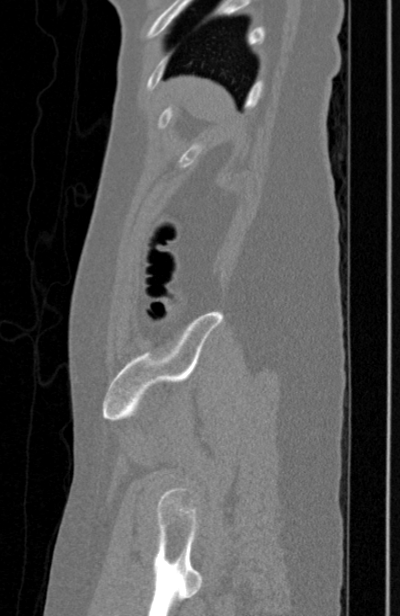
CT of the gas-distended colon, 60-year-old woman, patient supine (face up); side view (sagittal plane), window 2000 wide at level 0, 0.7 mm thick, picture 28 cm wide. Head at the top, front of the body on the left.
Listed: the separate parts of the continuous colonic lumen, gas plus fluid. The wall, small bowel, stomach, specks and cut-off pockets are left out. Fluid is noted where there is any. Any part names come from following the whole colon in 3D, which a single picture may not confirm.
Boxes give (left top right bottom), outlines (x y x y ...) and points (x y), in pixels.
The plane lies 11 cm left of the midline. 3 separate pieces of colon lumen.
1. Colon: (147 248 173 296); 1.5 cm wide.
2. Colon: (148 302 164 318); 0.9 cm wide.
3. Colon: (153 226 174 244); 1.0 cm wide.